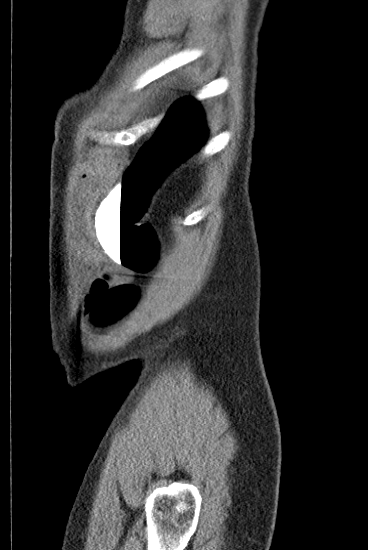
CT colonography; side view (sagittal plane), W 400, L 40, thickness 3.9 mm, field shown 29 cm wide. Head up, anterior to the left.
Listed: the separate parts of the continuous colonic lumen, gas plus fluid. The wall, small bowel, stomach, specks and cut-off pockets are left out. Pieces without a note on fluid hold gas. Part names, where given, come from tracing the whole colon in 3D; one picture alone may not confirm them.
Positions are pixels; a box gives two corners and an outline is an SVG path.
Position: prone (face down), as the fluid layers on the anterior side.
The plane lies 14 cm left of the midline. The open lumen of the colon shows in 2 places.
1. Colon: x1=94 y1=287 x2=135 y2=321; 1.9 cm wide.
2. Colon: outline M187 103L198 111L199 142L155 176L139 217L130 223L137 227L146 225L151 230L153 259L143 268L119 263L96 236V212L119 184L124 185L145 146L156 137L171 112Z; 3.1 cm wide; fluid fills about 20%, contrast-tagged, about 970 HU, up to 22 mm deep, fluid at x1=95 y1=184 x2=122 y2=263.